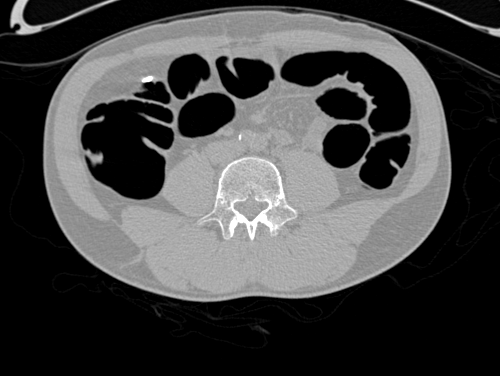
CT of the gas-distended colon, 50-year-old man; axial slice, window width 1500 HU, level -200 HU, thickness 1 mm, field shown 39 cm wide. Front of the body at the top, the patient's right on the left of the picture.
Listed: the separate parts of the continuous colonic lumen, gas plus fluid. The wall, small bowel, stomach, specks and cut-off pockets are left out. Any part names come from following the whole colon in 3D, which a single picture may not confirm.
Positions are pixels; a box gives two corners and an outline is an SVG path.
Patient prone (lying on the front): fluid settles along the anterior wall.
Height: about 1 cm above the top of the iliac crests. Colon lumen: 3 pieces.
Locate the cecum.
On the patient's right, outline M141 71H145L149 76L154 79L152 81L154 85L157 82L162 83L164 89L169 96L168 102L165 103L159 100L135 95L136 93H142L148 90L144 86V83L138 78V74Z, 1.3 cm wide, fluid fills about 25%, tagged bright, near 540 HU, up to 10 mm deep, fluid at x1=138 y1=71 x2=154 y2=83.
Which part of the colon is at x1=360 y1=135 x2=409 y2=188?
Descending colon near the sigmoid colon, 2.3 cm wide, gas-filled, no fluid.
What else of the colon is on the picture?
Ascending colon near the cecum, on the patient's right, x1=82 y1=100 x2=172 y2=198, 4.2 cm wide, gas only.
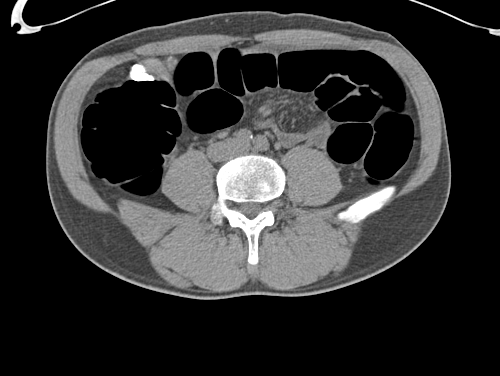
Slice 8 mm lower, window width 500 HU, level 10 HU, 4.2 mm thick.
The open lumen of the colon shows in 3 places.
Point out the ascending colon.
On the patient's right, outline M156 171L160 172L159 179L155 188L151 191L142 193L125 187L126 185L131 184L148 175H151Z, 1.2 cm wide, gas only.
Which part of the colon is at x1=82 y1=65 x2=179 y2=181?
Cecum near the ascending colon, 5.1 cm wide, about 5% fluid, contrast-tagged, about 1140 HU, up to 14 mm deep, fluid at x1=131 y1=65 x2=155 y2=82.
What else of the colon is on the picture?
Descending colon near the sigmoid colon, on the patient's left, x1=365 y1=117 x2=412 y2=178, 2.8 cm wide, gas-filled, no fluid.
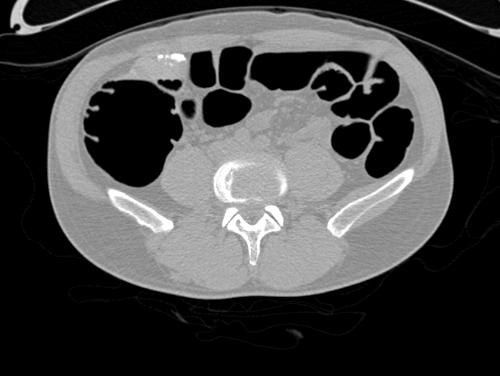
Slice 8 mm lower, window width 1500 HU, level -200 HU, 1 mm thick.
2 separate pieces of colon lumen.
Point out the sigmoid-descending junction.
On the patient's left, x1=365 y1=107 x2=412 y2=177, 2.6 cm wide, gas-filled, no fluid.
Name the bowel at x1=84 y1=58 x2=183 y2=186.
Cecum near the ascending colon, 5.9 cm wide, 10% of it is fluid, about 100 HU, up to 19 mm deep, fluid at x1=112 y1=58 x2=183 y2=81.